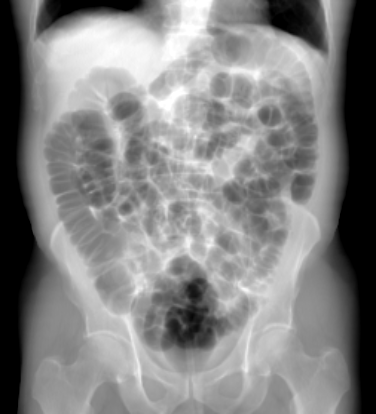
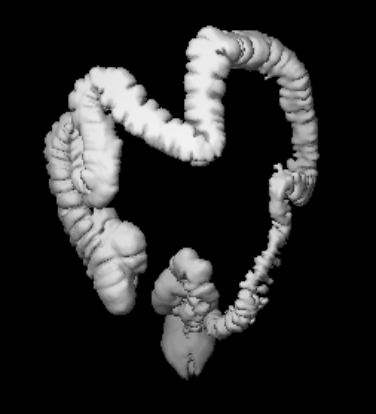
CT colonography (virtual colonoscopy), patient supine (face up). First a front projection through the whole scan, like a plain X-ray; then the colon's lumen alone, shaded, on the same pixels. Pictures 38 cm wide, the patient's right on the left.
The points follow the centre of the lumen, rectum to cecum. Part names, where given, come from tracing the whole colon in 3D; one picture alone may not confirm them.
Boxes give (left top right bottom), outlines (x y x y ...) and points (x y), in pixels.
Rectum: (182 370), (183 336), (197 305), (195 293).
Upper rectum or lowest sigmoid colon: (195 293), (176 301), (166 287).
Sigmoid colon: (166 287), (196 285), (181 266), (198 274), (200 298), (187 314), (212 322), (226 329), (247 313), (250 284), (262 268).
Sigmoid-descending junction: (262 268), (280 235), (278 207), (279 188).
Descending colon: (279 188), (298 186), (302 186), (305 156), (301 119), (295 86), (289 70).
Left colic (splenic) flexure: (289 70), (255 51), (229 48).
Transverse colon: (229 48), (207 55), (203 95), (212 132), (192 150), (158 132), (129 106), (105 83), (89 111), (105 146), (106 186), (90 183), (89 166).
Right colic (hepatic) flexure: (89 166), (86 128), (62 148).
Ascending colon: (62 148), (68 185), (82 222).
Cecum-ascending junction: (82 222), (105 249).
Cecum: (105 249), (115 281).
Centerline length 167 cm. Lumen volume: 1,300 mL gas, 50 mL fluid. Most fluid lies in the transverse colon (30 mL). The lumen is widest in the rectum (4.3 cm). The splenic flexure is 14 cm and the hepatic flexure 7 cm above the top of the iliac crests.